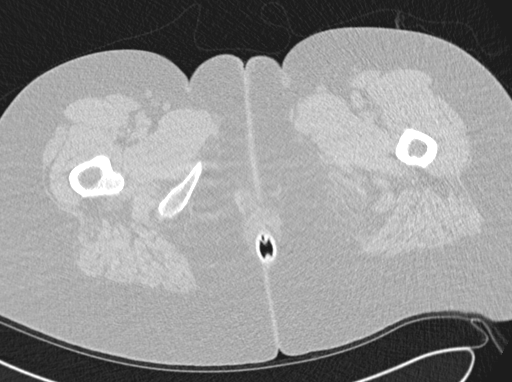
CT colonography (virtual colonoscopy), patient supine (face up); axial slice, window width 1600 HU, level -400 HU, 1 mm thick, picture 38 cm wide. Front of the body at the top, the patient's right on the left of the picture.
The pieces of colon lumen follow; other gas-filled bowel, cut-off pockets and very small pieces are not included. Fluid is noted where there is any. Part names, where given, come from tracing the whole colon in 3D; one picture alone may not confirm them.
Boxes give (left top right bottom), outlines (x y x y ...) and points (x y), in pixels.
The slice lies about 21 cm below the top of the iliac crests. One piece of colon lumen.
1. Loop of colon, on the patient's left: (260 241 271 255); 0.6 cm wide; gas-filled; some tagged residue lies along the wall.